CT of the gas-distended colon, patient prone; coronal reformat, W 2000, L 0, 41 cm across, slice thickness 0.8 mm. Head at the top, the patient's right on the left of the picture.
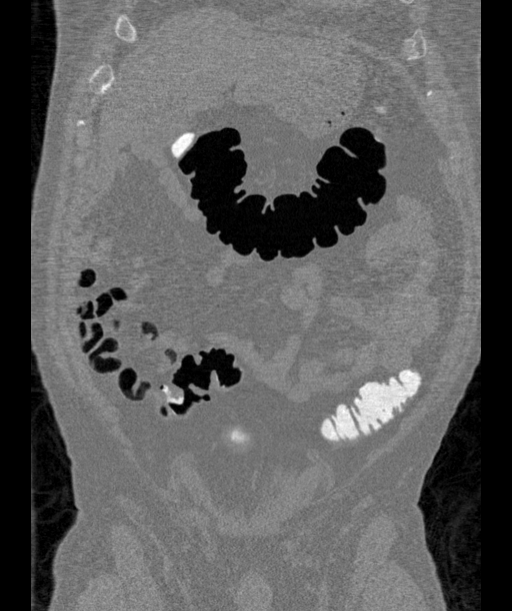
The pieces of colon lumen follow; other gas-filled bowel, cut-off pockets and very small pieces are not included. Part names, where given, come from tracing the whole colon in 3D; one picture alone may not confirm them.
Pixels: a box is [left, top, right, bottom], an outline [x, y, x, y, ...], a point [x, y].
Colon lumen: 5 pieces.
| Part | Side | Place | Width | Content |
| --- | --- | --- | --- | --- |
| sigmoid colon | on the patient's right | outline [213, 348, 215, 350, 222, 349, 226, 355, 233, 356, 231, 366, 239, 371, 238, 380, 228, 385, 221, 384, 217, 370, 212, 368, 209, 371, 207, 388, 191, 381, 187, 384, 187, 388, 200, 397, 192, 400, 183, 412, 176, 412, 170, 404, 182, 405, 185, 399, 184, 389, 173, 381, 174, 374, 182, 366, 182, 360, 187, 355, 191, 355, 194, 363, 200, 365, 203, 359, 200, 352, 203, 351, 207, 354] | 1.6 cm | gas, with bright residue at its wall |
| transverse colon | on the patient's right | outline [189, 132, 196, 134, 192, 142, 178, 157, 174, 156, 171, 150, 173, 143, 179, 136] | 1.1 cm | filled with fluid, contrast-tagged, about 940 HU |
| transverse colon | across the midline | outline [225, 128, 238, 133, 239, 142, 228, 150, 241, 151, 246, 165, 232, 191, 244, 191, 235, 203, 262, 196, 262, 215, 269, 206, 275, 210, 280, 196, 299, 198, 304, 192, 317, 198, 316, 180, 331, 182, 317, 170, 328, 149, 358, 158, 340, 143, 354, 128, 368, 131, 383, 146, 383, 166, 376, 171, 384, 191, 374, 203, 356, 198, 363, 223, 348, 234, 335, 224, 337, 239, 330, 246, 320, 246, 314, 236, 303, 256, 286, 257, 278, 249, 265, 260, 256, 247, 239, 253, 221, 240, 220, 230, 207, 230, 200, 200, 191, 195, 196, 172, 186, 174, 179, 165, 200, 137] | 3.8 cm | no fluid |
| sigmoid colon | near the midline | [227, 426, 248, 450] | 1.2 cm | 85% of it is fluid, tagged bright, near 330 HU, fluid at [230, 427, 248, 450] |
| sigmoid colon | on the patient's left | outline [405, 369, 418, 374, 419, 385, 401, 404, 400, 410, 394, 410, 392, 417, 381, 423, 379, 428, 375, 427, 369, 433, 360, 432, 352, 439, 332, 440, 323, 435, 323, 421, 334, 415, 340, 404, 352, 411, 355, 399, 361, 396, 365, 386, 387, 383] | 2.9 cm | filled with fluid, tagged (780 HU) |